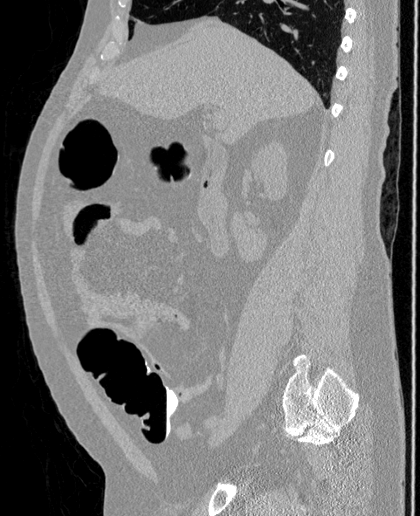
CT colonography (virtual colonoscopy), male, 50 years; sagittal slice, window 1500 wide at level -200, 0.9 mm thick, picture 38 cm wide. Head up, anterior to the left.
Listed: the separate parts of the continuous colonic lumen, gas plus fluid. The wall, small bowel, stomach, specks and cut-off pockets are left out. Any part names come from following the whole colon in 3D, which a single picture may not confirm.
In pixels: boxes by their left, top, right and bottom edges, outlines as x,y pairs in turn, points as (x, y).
Patient supine (lying on the back): fluid settles along the posterior wall.
The plane lies 5 cm right of the midline. 3 separate pieces of colon lumen.
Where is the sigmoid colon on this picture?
Outline (97,328,111,330,117,341,133,344,143,359,145,374,158,375,161,384,176,396,168,436,160,442,151,442,142,430,151,428,144,422,150,417,149,411,142,415,127,412,126,402,112,401,100,383,107,373,95,378,93,372,82,366,78,345), 3.8 cm wide, 5% of it is fluid, tagged (1130 HU), fluid at (l=163, t=386, r=177, b=432).
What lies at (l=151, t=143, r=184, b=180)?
Hepatic flexure, 2.0 cm wide, gas-filled, no fluid.
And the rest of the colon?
Transverse colon, (l=59, t=120, r=116, b=189), 4.8 cm wide, gas-filled, no fluid.